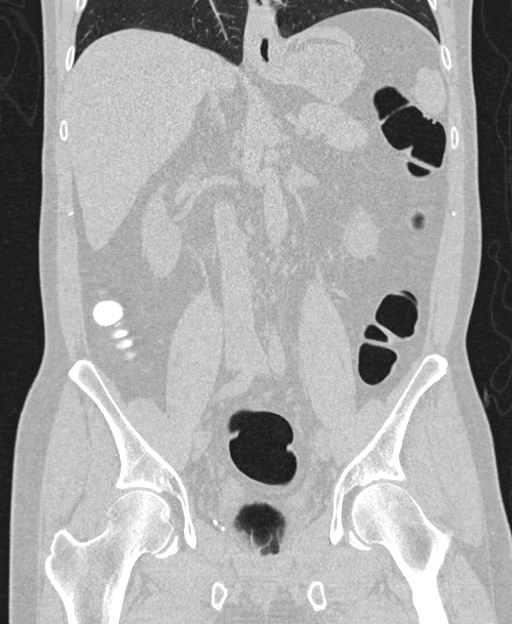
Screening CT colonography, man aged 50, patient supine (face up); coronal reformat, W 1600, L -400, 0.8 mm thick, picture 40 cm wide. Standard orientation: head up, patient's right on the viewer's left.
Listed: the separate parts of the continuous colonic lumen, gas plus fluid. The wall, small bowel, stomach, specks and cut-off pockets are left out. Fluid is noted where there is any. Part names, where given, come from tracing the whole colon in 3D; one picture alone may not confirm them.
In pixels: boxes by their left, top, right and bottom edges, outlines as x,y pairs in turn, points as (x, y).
The open lumen of the colon shows in 8 places.
Ascending colon, on the patient's right, at (l=93, t=301, r=122, b=326): 1.9 cm wide, fluid-filled, almost no gas, tagged (760 HU). Upper rectum or lowest sigmoid colon, near the midline, at (l=230, t=412, r=295, b=484): 4.0 cm wide. Rectum, near the midline, at outline (254,505,267,505,277,513,279,520,282,522,271,529,274,532,269,532,265,538,266,540,260,540,261,539,254,534,253,528,250,527,249,529,246,529,245,526,244,528,242,527,245,526,242,525,239,520,238,517,241,515,243,509): 2.1 cm wide. Sigmoid-descending junction, on the patient's left, at (l=359, t=343, r=395, b=383): 2.5 cm wide. Descending colon near the sigmoid colon, on the patient's left, at (l=365, t=326, r=386, b=340): 1.0 cm wide. Descending colon near the left colic (splenic) flexure, on the patient's left, at outline (388,87,407,101,397,108,397,112,414,107,423,118,442,126,444,149,439,166,412,155,412,144,398,149,388,140,382,125,390,115,380,118,374,101,375,94): 2.8 cm wide. Descending colon, on the patient's left, at (l=376, t=295, r=416, b=336): 2.8 cm wide. Descending colon, on the patient's left, at (l=408, t=163, r=428, b=175): 0.7 cm wide.